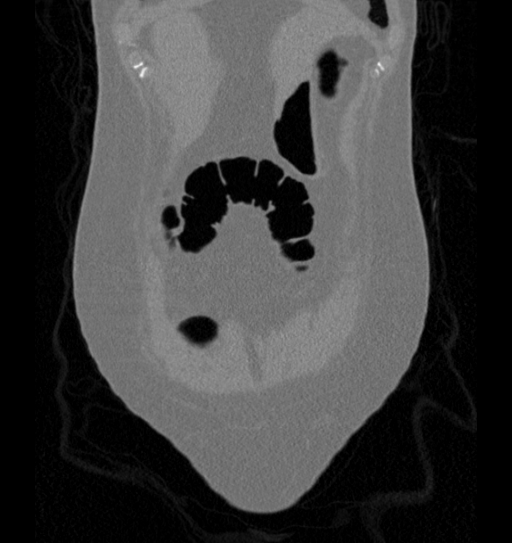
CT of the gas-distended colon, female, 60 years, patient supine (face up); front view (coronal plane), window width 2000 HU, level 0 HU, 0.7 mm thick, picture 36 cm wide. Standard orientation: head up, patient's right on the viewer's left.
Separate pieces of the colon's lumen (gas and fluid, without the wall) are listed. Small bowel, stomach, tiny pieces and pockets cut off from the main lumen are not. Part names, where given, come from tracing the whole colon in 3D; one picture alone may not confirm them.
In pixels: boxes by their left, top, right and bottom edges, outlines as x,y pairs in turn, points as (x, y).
Colon lumen: 5 pieces.
Transverse colon near the hepatic flexure, on the patient's right, at (l=163, t=207, r=178, b=228): 1.0 cm wide, no fluid. Transverse colon, across the midline, at outline (239,157,255,162,255,178,260,163,267,161,282,171,276,182,278,187,286,178,302,184,307,198,301,204,309,204,313,212,310,230,281,241,273,236,267,216,276,208,271,199,263,208,255,205,254,197,250,202,234,202,227,193,224,213,219,221,209,224,214,236,196,251,185,249,178,237,186,223,182,205,188,204,183,198,195,198,186,191,189,176,199,167,214,163,222,185,226,186,220,163): 2.6 cm wide, gas only. Cecum, on the patient's right, at (l=182, t=316, r=215, b=342): 1.6 cm wide, gas-filled, no fluid. Transverse colon, on the patient's left, at (l=282, t=240, r=313, b=260): 1.3 cm wide, no fluid. Left colic (splenic) flexure running into the transverse colon, on the patient's left, at (l=319, t=52, r=338, b=95): 1.2 cm wide, no fluid.